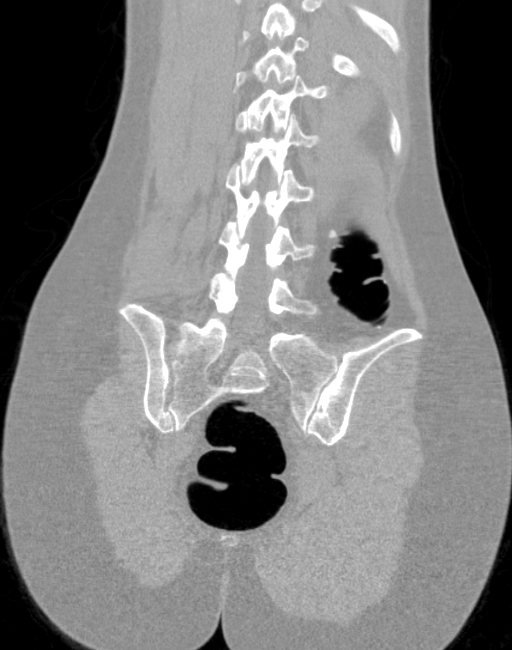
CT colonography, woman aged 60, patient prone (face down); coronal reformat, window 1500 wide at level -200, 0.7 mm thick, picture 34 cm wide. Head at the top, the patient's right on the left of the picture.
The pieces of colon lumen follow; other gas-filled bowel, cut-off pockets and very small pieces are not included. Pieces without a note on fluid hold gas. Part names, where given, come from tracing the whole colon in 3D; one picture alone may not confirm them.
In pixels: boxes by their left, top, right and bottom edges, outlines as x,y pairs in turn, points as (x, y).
2 separate pieces of colon lumen.
1. Colonic loop, near the midline: (l=188, t=402, r=285, b=529); 3.5 cm wide.
2. Colonic loop, on the patient's left: (l=330, t=233, r=387, b=320); 2.2 cm wide.